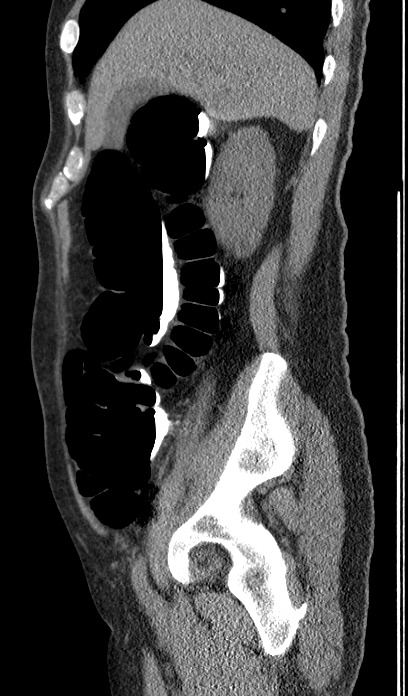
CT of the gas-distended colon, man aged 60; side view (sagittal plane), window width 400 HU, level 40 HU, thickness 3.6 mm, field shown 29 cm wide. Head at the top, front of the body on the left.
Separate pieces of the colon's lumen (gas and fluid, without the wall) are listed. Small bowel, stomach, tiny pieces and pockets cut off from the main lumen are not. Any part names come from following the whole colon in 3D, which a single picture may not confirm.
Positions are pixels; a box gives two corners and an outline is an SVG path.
The fluid lies against the posterior wall of the bowel, so the patient is supine (face up).
The plane lies 7 cm right of the midline. Colon lumen: 14 pieces.
1. Loop of colon: x1=67 y1=370 x2=167 y2=488; 4.4 cm wide; 5% of it is fluid, tagged (1340 HU), fluid at x1=149 y1=394 x2=167 y2=457.
2. Loop of colon: x1=79 y1=473 x2=100 y2=495; 1.1 cm wide; gas only.
3. Loop of colon: x1=82 y1=153 x2=178 y2=358; 5.0 cm wide; about 10% fluid, tagged (1060 HU), fluid at outline M160 225L164 227L167 246L171 253V268L176 274L178 301L172 318L166 322L163 334L156 344H151L150 336L154 335V331L158 328V319L156 317L161 311Z.
4. Loop of colon: x1=94 y1=492 x2=137 y2=525; 2.3 cm wide; no fluid.
5. Loop of colon: x1=128 y1=96 x2=211 y2=191; 3.9 cm wide; fluid fills about 10%, tagged bright, near 1650 HU, up to 12 mm deep, fluid at x1=191 y1=112 x2=207 y2=136 and x1=201 y1=141 x2=211 y2=178.
6. Loop of colon: x1=133 y1=370 x2=149 y2=379; 0.6 cm wide; 75% of it is fluid, tagged (1110 HU), up to 8 mm deep, fluid at x1=139 y1=370 x2=149 y2=379.
7. Loop of colon: x1=156 y1=366 x2=172 y2=384; 1.0 cm wide; gas-filled, no fluid.
8. Loop of colon: outline M169 347L181 352L191 361L192 367L188 372L184 374L178 373L169 363L167 356L165 354V351Z; 1.2 cm wide; gas-filled, no fluid.
9. Loop of colon: x1=168 y1=206 x2=202 y2=236; 1.8 cm wide; no fluid.
10. Loop of colon: outline M178 327L193 330L209 338V345L206 350L203 353L196 355L192 354L190 351L184 349L179 345L173 338L174 332Z; 1.5 cm wide; gas-filled, no fluid.
11. Loop of colon: x1=177 y1=231 x2=213 y2=257; 1.7 cm wide; filled with gas.
12. Loop of colon: outline M186 304L194 305L195 307L215 310L220 317L217 319V326L219 327L217 326L214 330L209 331L183 320L180 314L184 310V305Z; 1.5 cm wide; almost all gas.
13. Loop of colon: x1=183 y1=263 x2=223 y2=287; 1.5 cm wide; fluid fills about 10%, tagged bright, near 480 HU, fluid at x1=214 y1=266 x2=223 y2=287.
14. Loop of colon: x1=186 y1=290 x2=222 y2=303; 1.0 cm wide; 15% of it is fluid, tagged bright, near 530 HU, up to 6 mm deep, fluid at x1=214 y1=290 x2=222 y2=302.